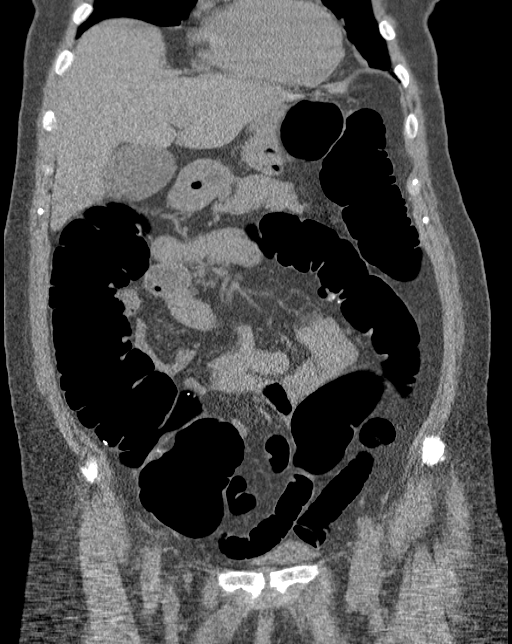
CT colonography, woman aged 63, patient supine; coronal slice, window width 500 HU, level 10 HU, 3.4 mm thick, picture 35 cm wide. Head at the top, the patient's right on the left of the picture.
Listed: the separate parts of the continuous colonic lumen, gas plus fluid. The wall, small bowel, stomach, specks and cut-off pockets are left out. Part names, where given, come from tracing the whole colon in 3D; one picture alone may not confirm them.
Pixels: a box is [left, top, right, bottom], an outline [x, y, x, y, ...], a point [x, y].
The open lumen of the colon shows in 7 places.
1. Colon, on the patient's right: outline [117, 206, 132, 213, 133, 234, 148, 253, 138, 277, 120, 265, 126, 284, 111, 279, 105, 286, 121, 303, 129, 330, 119, 340, 130, 347, 117, 360, 124, 362, 133, 350, 150, 359, 152, 369, 134, 379, 131, 391, 154, 372, 169, 378, 176, 391, 155, 426, 157, 439, 138, 465, 126, 463, 123, 455, 132, 450, 120, 447, 124, 433, 111, 445, 97, 433, 100, 421, 91, 426, 81, 421, 78, 413, 86, 403, 69, 404, 54, 335, 54, 311, 65, 307, 50, 305, 50, 289, 64, 286, 52, 276, 57, 249, 68, 246, 60, 241, 65, 228, 81, 220, 101, 232, 86, 214, 99, 207, 115, 212]; 4.5 cm wide; filled with gas.
2. Colon, on the patient's right: [140, 419, 242, 535]; 5.0 cm wide; no fluid.
3. Colon, on the patient's right: outline [187, 395, 193, 396, 199, 409, 197, 415, 188, 419, 180, 425, 174, 425, 172, 428, 170, 426, 166, 429, 180, 400, 183, 396, 188, 398, 189, 396]; 1.4 cm wide; a trace of fluid.
4. Colon, on the patient's left: outline [276, 213, 291, 215, 301, 225, 306, 220, 313, 221, 332, 231, 340, 241, 348, 242, 363, 263, 366, 277, 383, 282, 402, 303, 417, 335, 412, 347, 417, 354, 416, 371, 407, 376, 409, 382, 398, 382, 390, 373, 390, 354, 378, 350, 373, 339, 375, 328, 361, 329, 344, 314, 342, 304, 349, 299, 347, 295, 341, 296, 345, 287, 334, 291, 323, 285, 319, 272, 326, 264, 325, 259, 314, 269, 314, 260, 310, 259, 307, 269, 302, 271, 292, 262, 282, 264, 277, 250, 270, 255, 265, 252, 260, 222, 266, 215]; 3.2 cm wide; no fluid.
5. Colon, on the patient's left: [282, 102, 340, 158]; 3.0 cm wide; no fluid.
6. Colon, on the patient's left: outline [358, 375, 371, 378, 378, 390, 360, 421, 347, 424, 352, 433, 340, 457, 321, 471, 297, 464, 298, 445, 292, 419, 298, 407, 325, 386]; 3.8 cm wide; gas-filled, no fluid.
7. Colon, on the patient's left: outline [361, 110, 372, 111, 380, 119, 384, 144, 374, 149, 385, 153, 383, 158, 391, 166, 386, 177, 394, 178, 388, 184, 397, 187, 397, 199, 403, 200, 405, 208, 404, 218, 416, 233, 413, 240, 417, 243, 411, 250, 418, 251, 417, 266, 407, 279, 383, 271, 364, 257, 359, 239, 353, 236, 343, 216, 351, 204, 340, 204, 327, 196, 321, 183, 324, 160, 345, 135, 347, 119]; 4.2 cm wide; filled with gas.